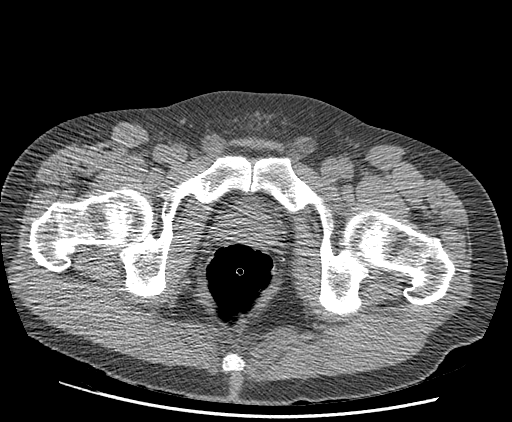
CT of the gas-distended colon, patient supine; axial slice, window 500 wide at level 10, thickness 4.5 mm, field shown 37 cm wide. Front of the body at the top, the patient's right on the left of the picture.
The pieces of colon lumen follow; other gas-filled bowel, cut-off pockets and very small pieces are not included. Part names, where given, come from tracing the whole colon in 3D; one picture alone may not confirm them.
Positions are pixels; a box gives two corners and an outline is an SVG path.
Level: about 17 cm below the iliac crests. One piece of colon lumen.
Rectum, near the midline, at x1=208 y1=246 x2=272 y2=309: 3.7 cm wide, filled with gas.
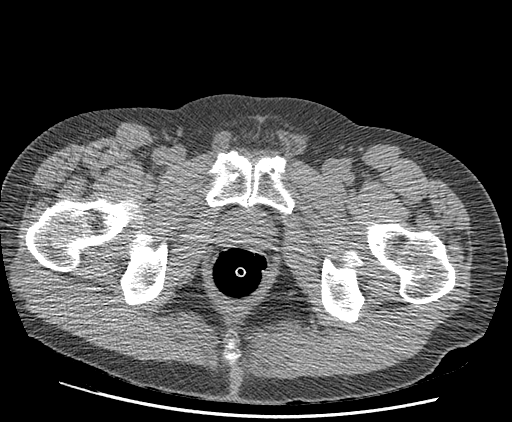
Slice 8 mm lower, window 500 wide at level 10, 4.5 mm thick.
Colon lumen: one piece.
Rectum, near the midline, at x1=214 y1=250 x2=265 y2=295: 3.0 cm wide, gas-filled; some tagged residue lies along the wall.